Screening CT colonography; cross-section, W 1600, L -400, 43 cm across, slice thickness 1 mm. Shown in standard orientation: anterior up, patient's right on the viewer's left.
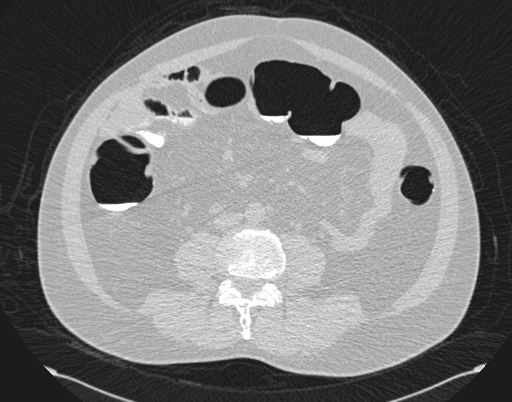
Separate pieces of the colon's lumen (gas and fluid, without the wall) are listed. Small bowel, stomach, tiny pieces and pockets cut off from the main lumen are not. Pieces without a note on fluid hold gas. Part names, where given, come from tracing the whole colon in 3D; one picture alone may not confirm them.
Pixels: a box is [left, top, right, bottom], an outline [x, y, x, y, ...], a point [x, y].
The fluid lies against the posterior wall of the bowel, so the patient is supine (lying on the back).
Height: about 4 cm above the iliac crests. 5 separate pieces of colon lumen.
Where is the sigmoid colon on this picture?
Near the midline, [206, 78, 244, 106], 2.3 cm wide.
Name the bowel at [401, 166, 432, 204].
Descending colon, 2.2 cm wide.
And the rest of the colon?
Ascending colon, on the patient's right, [90, 140, 151, 210], 4.5 cm wide, fluid fills about 5%, tagged bright, near 1540 HU, up to 7 mm deep, fluid at [100, 202, 135, 210].
Ascending colon, on the patient's right, [122, 136, 144, 147], 0.6 cm wide.
Transverse colon, on the patient's left, [253, 61, 359, 145], 4.3 cm wide, fluid fills about 5%, contrast-tagged, about 1050 HU, up to 10 mm deep, fluid at [261, 114, 286, 121] and [303, 134, 339, 145].